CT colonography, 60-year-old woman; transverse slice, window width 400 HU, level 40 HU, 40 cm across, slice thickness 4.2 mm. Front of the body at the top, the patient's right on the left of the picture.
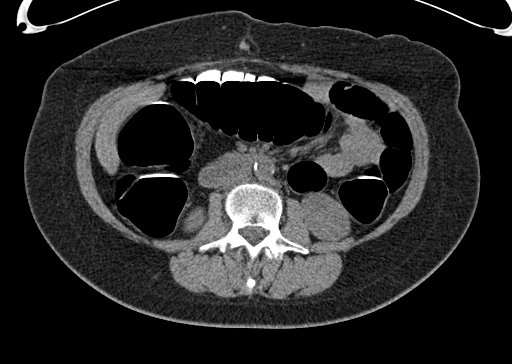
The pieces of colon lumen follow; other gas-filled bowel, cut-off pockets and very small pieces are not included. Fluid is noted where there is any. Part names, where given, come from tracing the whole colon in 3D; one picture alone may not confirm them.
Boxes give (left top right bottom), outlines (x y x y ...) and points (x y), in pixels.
The fluid lies against the front wall of the bowel, so the patient is prone (face down).
The slice lies about 5 cm above the top of the iliac crests. The open lumen of the colon shows in 5 places.
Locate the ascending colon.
On the patient's right, (118 178 185 235), 3.9 cm wide, gas, with bright residue at its wall.
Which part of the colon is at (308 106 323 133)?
Transverse colon, 0.9 cm wide.
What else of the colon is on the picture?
Transverse colon, on the patient's right, (119 105 192 164), 4.3 cm wide, gas, with bright residue at its wall.
Transverse colon, across the midline, (173 71 310 143), 4.4 cm wide, 10% of it is fluid, contrast-tagged, about 730 HU, up to 10 mm deep, fluid at (186 71 273 83).
Descending colon, on the patient's left, (340 180 386 221), 2.9 cm wide, gas-filled; some tagged residue lies along the wall.